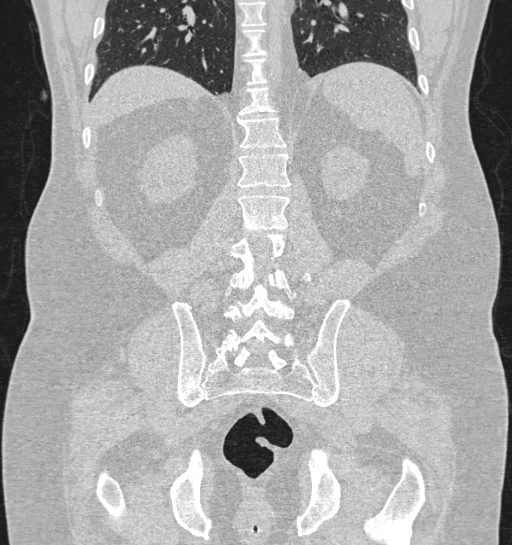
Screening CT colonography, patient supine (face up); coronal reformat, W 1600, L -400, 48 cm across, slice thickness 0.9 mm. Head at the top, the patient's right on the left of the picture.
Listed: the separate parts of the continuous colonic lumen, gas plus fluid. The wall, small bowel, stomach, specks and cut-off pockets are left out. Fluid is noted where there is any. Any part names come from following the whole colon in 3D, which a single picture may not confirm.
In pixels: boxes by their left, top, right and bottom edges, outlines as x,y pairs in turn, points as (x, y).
Colon lumen: one piece.
1. Rectum, near the midline: outline (263,409,273,411,283,420,290,428,292,437,290,443,284,447,270,443,266,437,255,437,257,444,272,452,272,461,256,477,251,477,227,459,224,443,231,428,246,415,253,415,250,416,255,417,263,426,266,422); 3.1 cm wide.